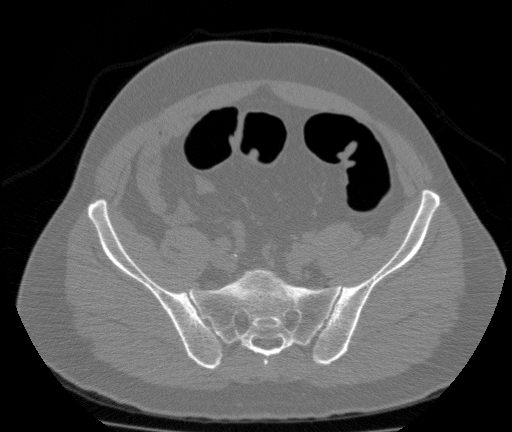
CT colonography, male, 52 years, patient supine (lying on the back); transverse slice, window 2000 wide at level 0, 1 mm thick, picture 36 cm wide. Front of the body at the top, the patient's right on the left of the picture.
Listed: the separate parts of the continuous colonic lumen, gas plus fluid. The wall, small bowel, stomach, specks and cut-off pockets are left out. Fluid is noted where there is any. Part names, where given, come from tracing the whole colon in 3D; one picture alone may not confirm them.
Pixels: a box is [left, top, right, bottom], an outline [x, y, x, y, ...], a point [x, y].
Height: about 6 cm below the iliac crests. 3 separate pieces of colon lumen.
Sigmoid colon, on the patient's right, at [185, 107, 237, 168]: 2.9 cm wide. Sigmoid colon, near the midline, at [241, 113, 285, 162]: 2.5 cm wide. Sigmoid colon near the descending colon, on the patient's left, at outline [323, 113, 352, 118, 368, 129, 380, 146, 389, 186, 373, 207, 358, 210, 348, 203, 347, 169, 356, 164, 355, 160, 349, 159, 358, 146, 356, 140, 351, 140, 335, 154, 337, 162, 322, 159, 306, 144, 304, 128, 307, 121]: 2.9 cm wide.